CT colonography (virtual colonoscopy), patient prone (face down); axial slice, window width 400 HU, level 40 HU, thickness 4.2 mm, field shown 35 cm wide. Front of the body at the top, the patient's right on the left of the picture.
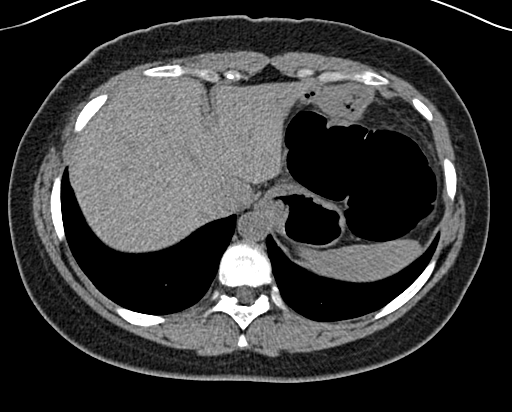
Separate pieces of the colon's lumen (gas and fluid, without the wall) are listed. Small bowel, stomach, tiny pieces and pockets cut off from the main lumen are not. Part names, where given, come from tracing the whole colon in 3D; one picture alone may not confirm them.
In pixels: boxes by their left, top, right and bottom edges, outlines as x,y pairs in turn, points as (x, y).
Height: about 20 cm above the iliac crests. Colon lumen: one piece.
1. Colonic loop, on the patient's left: outline (301,113,323,118,326,131,352,126,365,129,362,141,370,134,389,132,414,143,433,177,433,199,428,203,428,211,392,238,372,239,357,234,346,215,354,208,349,190,340,199,328,197,302,183,289,169,291,146,286,140,287,131); 5.5 cm wide; gas-filled, no fluid.
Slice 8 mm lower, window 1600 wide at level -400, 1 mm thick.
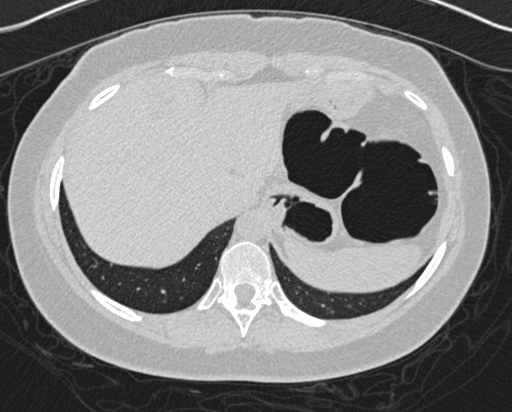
One piece of colon lumen.
1. Colonic loop, on the patient's left: outline (305,111,317,111,330,120,319,136,321,143,335,128,345,134,349,130,363,134,361,147,380,127,396,125,400,133,405,130,404,135,419,155,416,160,430,168,436,184,436,189,426,192,436,195,436,207,416,234,373,242,349,233,343,221,342,203,362,183,362,168,332,198,290,180,284,162,284,132,288,121); 5.0 cm wide; a trace of fluid.
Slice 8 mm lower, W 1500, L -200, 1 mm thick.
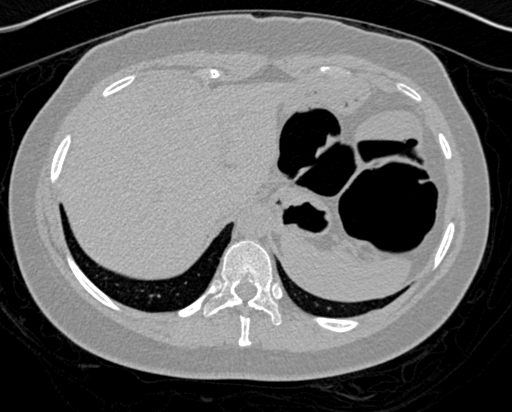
Colon lumen: 3 pieces.
1. Colonic loop, on the patient's left: (l=278, t=109, r=355, b=195); 2.8 cm wide; gas-filled, no fluid.
2. Colonic loop, on the patient's left: (l=339, t=163, r=437, b=251); 5.3 cm wide; gas-filled, no fluid.
3. Colonic loop, on the patient's left: (l=356, t=111, r=421, b=162); 2.9 cm wide; about 65% fluid, not tagged, about 40 HU, up to 23 mm deep, fluid at (l=356, t=111, r=419, b=144).